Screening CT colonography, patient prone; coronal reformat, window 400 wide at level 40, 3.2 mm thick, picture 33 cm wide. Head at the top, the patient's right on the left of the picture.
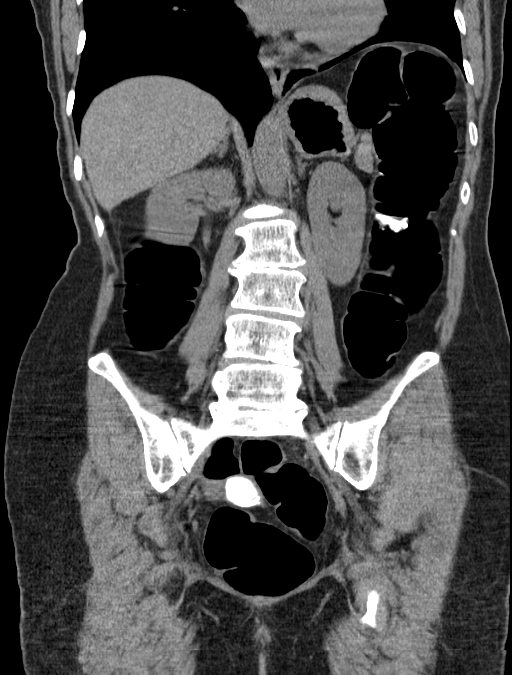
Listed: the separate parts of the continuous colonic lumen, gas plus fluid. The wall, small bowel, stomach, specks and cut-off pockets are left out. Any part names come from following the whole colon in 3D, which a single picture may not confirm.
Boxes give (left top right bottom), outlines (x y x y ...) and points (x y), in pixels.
The open lumen of the colon shows in 11 places.
| Part | Side | Place | Width | Content |
| --- | --- | --- | --- | --- |
| loop of colon | on the patient's right | (125 245 199 348) | 3.0 cm | gas-filled, no fluid |
| loop of colon | near the midline | (205 509 313 593) | 4.0 cm | gas only |
| loop of colon | near the midline | (242 442 280 472) | 1.8 cm | gas-filled, no fluid |
| loop of colon | near the midline | outline (287 465 301 468 323 491 323 521 314 536 309 536 299 527 284 521 278 513 283 502 272 502 258 481 261 477 274 476) | 2.8 cm | gas only |
| loop of colon | on the patient's left | (344 293 405 375) | 3.3 cm | gas-filled, no fluid |
| loop of colon | on the patient's left | (348 49 405 126) | 2.8 cm | gas only |
| loop of colon | on the patient's left | (365 278 387 290) | 0.7 cm | no fluid |
| loop of colon | on the patient's left | (372 239 390 264) | 1.0 cm | filled with gas |
| loop of colon | on the patient's left | (374 101 454 216) | 4.5 cm | gas, with bright residue at its wall |
| loop of colon | on the patient's left | (399 228 439 303) | 2.5 cm | gas-filled, no fluid |
| loop of colon | on the patient's left | (404 52 452 99) | 2.6 cm | gas-filled, no fluid |